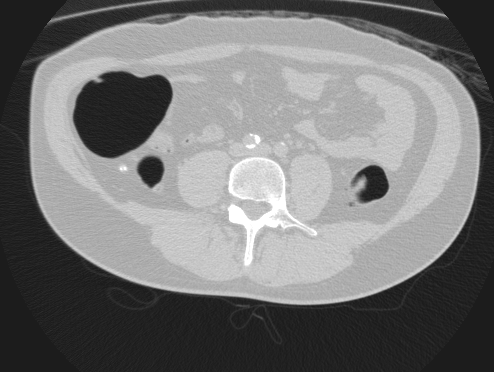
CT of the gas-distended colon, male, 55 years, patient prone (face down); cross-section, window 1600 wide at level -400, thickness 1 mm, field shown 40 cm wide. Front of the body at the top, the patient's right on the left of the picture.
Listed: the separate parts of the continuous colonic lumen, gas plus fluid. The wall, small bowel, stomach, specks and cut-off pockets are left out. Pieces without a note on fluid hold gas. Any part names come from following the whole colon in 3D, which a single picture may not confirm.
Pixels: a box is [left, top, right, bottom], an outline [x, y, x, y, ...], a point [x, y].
The slice lies about 1 cm above the iliac crests. 3 separate pieces of colon lumen.
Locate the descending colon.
On the patient's left, [358, 166, 387, 200], 1.6 cm wide.
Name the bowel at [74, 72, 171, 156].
Cecum near the ascending colon, 5.8 cm wide.
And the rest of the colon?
Cecum, on the patient's right, [138, 157, 162, 186], 1.8 cm wide.